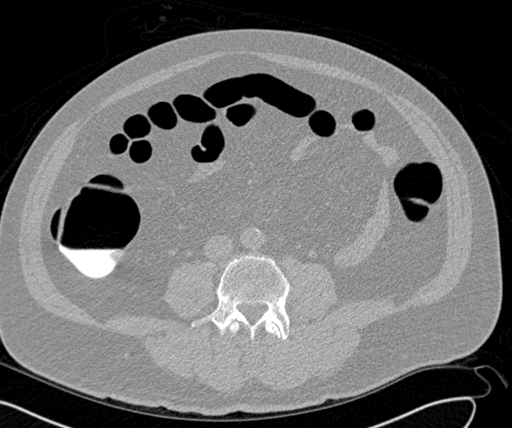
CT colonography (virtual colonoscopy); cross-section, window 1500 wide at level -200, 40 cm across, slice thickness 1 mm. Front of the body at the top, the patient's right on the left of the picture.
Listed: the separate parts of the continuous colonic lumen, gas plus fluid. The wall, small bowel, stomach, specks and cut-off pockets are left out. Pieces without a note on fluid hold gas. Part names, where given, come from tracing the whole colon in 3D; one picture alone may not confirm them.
Pixels: a box is [left, top, right, bottom], an outline [x, y, x, y, ...], a point [x, y].
Patient supine: fluid settles along the back wall.
The slice lies about 3 cm above the iliac crests. Colon lumen: 4 pieces.
| Part | Side | Place | Width | Content |
| --- | --- | --- | --- | --- |
| cecum near the ascending colon | on the patient's right | [51, 210, 59, 237] | 0.5 cm | gas |
| cecum-ascending junction | on the patient's right | [60, 188, 139, 277] | 5.2 cm | about 25% fluid, tagged (790 HU), up to 27 mm deep, fluid at [60, 244, 121, 277] |
| cecum-ascending junction | on the patient's right | [90, 175, 121, 187] | 0.7 cm | gas |
| descending colon | on the patient's left | [394, 163, 441, 220] | 2.7 cm | gas |